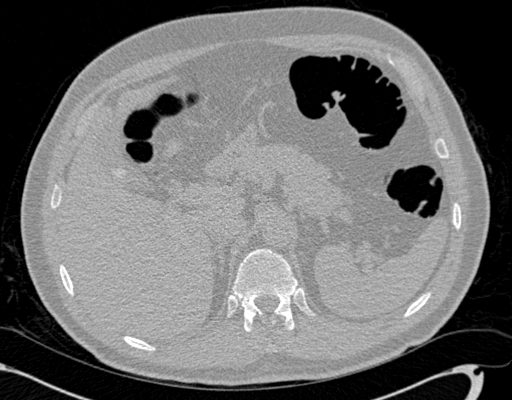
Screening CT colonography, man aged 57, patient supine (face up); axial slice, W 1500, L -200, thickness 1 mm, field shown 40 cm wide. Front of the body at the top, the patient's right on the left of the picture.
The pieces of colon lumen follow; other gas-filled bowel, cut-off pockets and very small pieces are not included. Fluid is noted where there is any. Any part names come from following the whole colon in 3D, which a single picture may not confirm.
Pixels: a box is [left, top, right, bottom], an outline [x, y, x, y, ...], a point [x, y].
Level: about 17 cm above the top of the iliac crests. The open lumen of the colon shows in 3 places.
Loop of colon, on the patient's right, at outline [163, 94, 178, 99, 177, 101, 181, 107, 172, 114, 161, 114, 156, 110, 154, 111, 157, 115, 155, 117, 157, 121, 150, 130, 150, 136, 142, 140, 151, 146, 151, 156, 146, 161, 135, 159, 127, 151, 127, 145, 138, 140, 128, 137, 124, 127, 134, 112, 151, 111, 151, 108]: 2.0 cm wide. Loop of colon, on the patient's left, at outline [308, 56, 334, 57, 338, 62, 341, 56, 351, 56, 352, 71, 361, 58, 367, 61, 367, 70, 374, 66, 380, 71, 374, 80, 376, 84, 386, 78, 386, 87, 395, 85, 399, 90, 395, 99, 401, 100, 395, 108, 404, 107, 405, 112, 387, 144, 378, 148, 361, 144, 361, 138, 374, 135, 360, 132, 350, 123, 339, 104, 346, 97, 340, 90, 330, 92, 334, 101, 331, 107, 328, 101, 321, 103, 325, 112, 320, 117, 309, 117, 300, 110, 290, 69, 295, 61]: 3.9 cm wide. Loop of colon, on the patient's left, at outline [418, 166, 426, 166, 433, 170, 434, 174, 428, 180, 431, 186, 435, 186, 438, 178, 442, 186, 435, 212, 425, 217, 419, 213, 428, 202, 427, 199, 421, 199, 417, 206, 410, 211, 405, 210, 400, 205, 400, 201, 387, 191, 398, 170, 405, 172]: 2.6 cm wide.